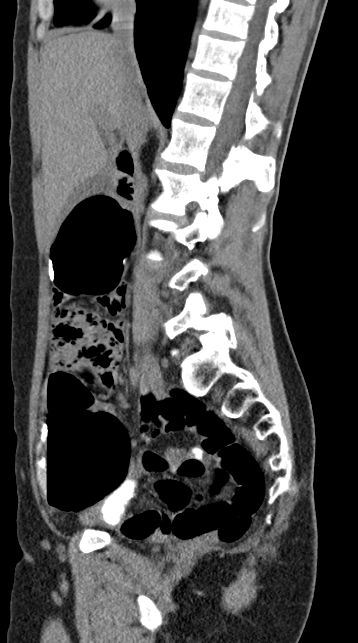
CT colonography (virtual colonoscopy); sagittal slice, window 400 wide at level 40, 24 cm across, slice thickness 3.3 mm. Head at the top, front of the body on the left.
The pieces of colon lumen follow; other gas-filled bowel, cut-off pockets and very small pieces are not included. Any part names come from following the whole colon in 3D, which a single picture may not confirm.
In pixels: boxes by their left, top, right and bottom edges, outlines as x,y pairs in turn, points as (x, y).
The fluid lies against the anterior wall of the bowel, so the patient is prone (lying on the front).
The plane lies 1 cm right of the midline. Colon lumen: 2 pieces.
1. Cecum: (l=38, t=373, r=127, b=510); 5.4 cm wide; 5% of it is fluid, about 150 HU, up to 8 mm deep, fluid at (l=38, t=422, r=49, b=490).
2. Right colic (hepatic) flexure: (l=51, t=197, r=133, b=292); 4.5 cm wide; gas-filled; some tagged residue lies along the wall.